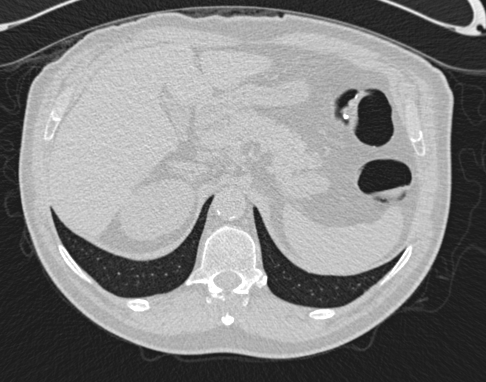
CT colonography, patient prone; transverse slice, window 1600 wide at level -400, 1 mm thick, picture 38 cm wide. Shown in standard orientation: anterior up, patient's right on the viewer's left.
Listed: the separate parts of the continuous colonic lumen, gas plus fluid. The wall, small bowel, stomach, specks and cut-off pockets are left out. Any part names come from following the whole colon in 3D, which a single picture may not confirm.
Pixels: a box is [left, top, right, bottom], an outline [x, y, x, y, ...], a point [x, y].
The slice lies about 14 cm above the top of the iliac crests. The open lumen of the colon shows in 3 places.
1. Transverse colon, on the patient's left: [338, 90, 356, 109]; 0.7 cm wide; no fluid.
2. Transverse colon near the splenic flexure, on the patient's left: [356, 90, 392, 145]; 2.7 cm wide; filled with gas.
3. Descending colon, on the patient's left: [358, 160, 410, 192]; 2.4 cm wide; gas-filled, no fluid.